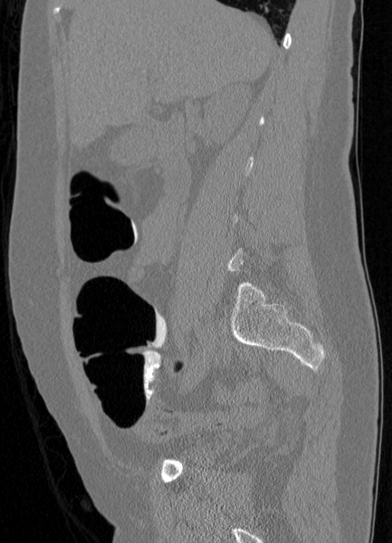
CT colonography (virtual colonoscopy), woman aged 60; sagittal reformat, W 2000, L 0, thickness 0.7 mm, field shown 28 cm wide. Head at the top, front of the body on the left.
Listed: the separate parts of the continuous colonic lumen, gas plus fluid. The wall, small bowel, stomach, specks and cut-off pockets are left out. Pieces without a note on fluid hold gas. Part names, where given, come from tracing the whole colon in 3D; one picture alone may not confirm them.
Positions are pixels; a box gives two corners and an outline is an SVG path.
Position: supine (face up), as the fluid layers on the back side.
The plane lies 4 cm right of the midline. 2 separate pieces of colon lumen.
| Part | Place | Width | Content |
| --- | --- | --- | --- |
| transverse colon | x1=70 y1=172 x2=133 y2=261 | 3.6 cm | gas, with bright residue at its wall |
| cecum | x1=73 y1=277 x2=166 y2=427 | 4.5 cm | about 10% fluid, tagged bright, near 730 HU, up to 13 mm deep, fluid at x1=147 y1=308 x2=166 y2=347 and x1=142 y1=352 x2=160 y2=408 |